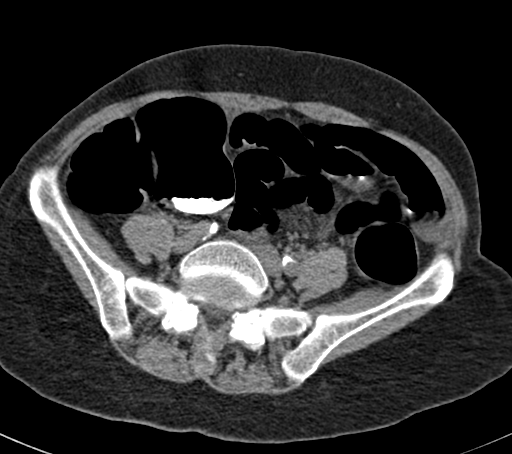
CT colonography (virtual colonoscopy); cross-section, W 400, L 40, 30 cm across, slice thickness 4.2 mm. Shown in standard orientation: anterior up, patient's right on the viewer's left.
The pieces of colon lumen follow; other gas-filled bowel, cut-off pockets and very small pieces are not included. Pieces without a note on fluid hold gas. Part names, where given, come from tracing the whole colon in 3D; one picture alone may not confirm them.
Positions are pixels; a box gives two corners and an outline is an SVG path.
Patient supine (face up): fluid settles along the posterior wall.
Level: about 2 cm below the iliac crests. Colon lumen: 3 pieces.
Upper cecum or lowest ascending colon, on the patient's right, at x1=70 y1=121 x2=148 y2=210: 4.0 cm wide. Cecum, on the patient's right, at outline M173 99L181 100L213 134L222 138L220 151L229 164L233 184L229 194L232 198L222 208L185 211L158 196L164 190V169L155 143L157 119L153 113L147 117L142 111L156 102Z: 4.0 cm wide, fluid fills about 15%, tagged bright, near 750 HU, up to 11 mm deep, fluid at x1=164 y1=195 x2=232 y2=212. Junction of the sigmoid and descending colon, on the patient's left, at x1=357 y1=225 x2=414 y2=281: 2.9 cm wide.